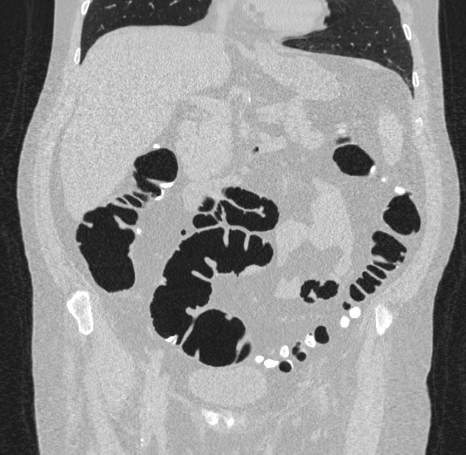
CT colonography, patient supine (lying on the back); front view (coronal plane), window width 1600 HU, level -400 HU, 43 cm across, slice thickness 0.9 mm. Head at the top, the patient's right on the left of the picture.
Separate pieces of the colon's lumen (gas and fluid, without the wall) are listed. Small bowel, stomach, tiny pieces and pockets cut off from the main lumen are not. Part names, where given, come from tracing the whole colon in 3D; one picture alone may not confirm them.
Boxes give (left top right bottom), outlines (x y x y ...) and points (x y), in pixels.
Colon lumen: 16 pieces.
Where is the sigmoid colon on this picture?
On the patient's right, outline (216 228 222 228 226 248 230 229 238 230 245 234 244 251 250 236 255 235 263 247 269 244 272 254 268 262 251 263 237 274 233 269 219 272 217 261 204 256 211 276 195 269 190 273 209 282 211 290 204 304 184 309 191 322 176 343 176 333 165 337 155 328 150 307 155 291 167 284 164 270 181 249 180 244 196 233), 3.2 cm wide, gas-filled; some tagged residue lies along the wall; near the midline, (183 309 244 365), 3.8 cm wide, no fluid; near the midline, (237 344 249 362), 0.6 cm wide, filled with gas; on the patient's left, (260 360 277 366), 0.7 cm wide, mostly fluid; on the patient's left, (279 360 291 371), 0.7 cm wide, no fluid; on the patient's left, (315 326 327 342), 1.1 cm wide, gas-filled; some tagged residue lies along the wall; on the patient's left, (350 284 364 300), 0.9 cm wide, filled with gas; on the patient's left, outline (363 272 365 272 380 282 379 284 373 285 374 289 372 292 367 292 357 282 359 278 362 279 364 277), 1.2 cm wide, gas-filled, no fluid; on the patient's left, (367 265 385 278), 0.6 cm wide, no fluid; sigmoid colon near the descending colon, on the patient's left, (374 262 394 269), 0.5 cm wide, gas-filled, no fluid.
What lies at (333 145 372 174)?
Descending colon, 2.5 cm wide, gas-filled; some tagged residue lies along the wall.
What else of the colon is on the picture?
Ascending colon near the cecum, on the patient's right, (77 204 137 291), 4.2 cm wide, no fluid.
Ascending colon, on the patient's right, (125 195 140 206), 0.6 cm wide, filled with gas.
Hepatic flexure, on the patient's right, outline (160 149 166 149 173 154 177 168 172 180 145 178 149 183 159 189 160 193 157 195 154 192 145 191 138 186 134 173 137 172 135 165 137 158), 2.7 cm wide, gas, with bright residue at its wall.
Sigmoid-descending junction, on the patient's left, (372 232 405 261), 1.9 cm wide, filled with gas.
Sigmoid-descending junction, on the patient's left, (384 194 419 233), 2.8 cm wide, gas-filled; some tagged residue lies along the wall.